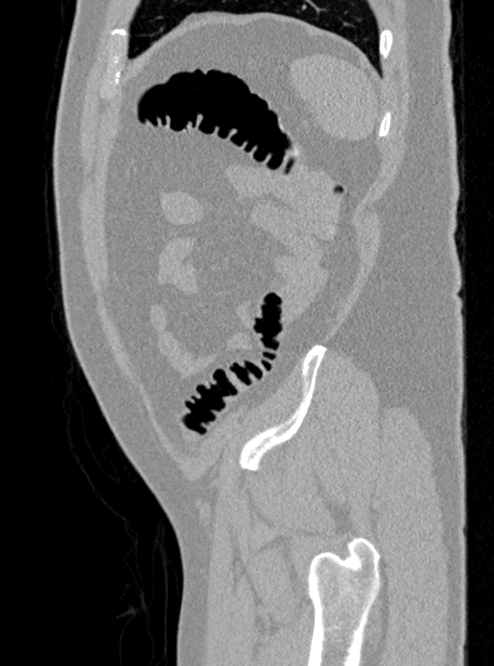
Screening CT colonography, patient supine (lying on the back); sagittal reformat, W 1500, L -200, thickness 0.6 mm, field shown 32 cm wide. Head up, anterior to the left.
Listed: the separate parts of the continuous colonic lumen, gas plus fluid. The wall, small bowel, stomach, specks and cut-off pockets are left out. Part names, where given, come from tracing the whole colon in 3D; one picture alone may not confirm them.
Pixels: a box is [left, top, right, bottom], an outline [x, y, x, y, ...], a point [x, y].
The plane lies 11 cm left of the midline. The open lumen of the colon shows in 4 places.
1. Descending colon running into the splenic flexure: outline [196, 70, 204, 75, 216, 70, 236, 76, 250, 94, 265, 101, 288, 140, 277, 167, 268, 164, 271, 152, 261, 160, 254, 157, 256, 143, 246, 150, 247, 139, 240, 145, 233, 142, 231, 138, 238, 132, 235, 127, 225, 137, 218, 134, 217, 124, 212, 132, 203, 132, 199, 128, 202, 113, 195, 116, 194, 125, 189, 119, 181, 129, 171, 128, 168, 114, 164, 124, 158, 115, 156, 124, 148, 118, 142, 122, 139, 104, 148, 90, 167, 83, 173, 75]; 3.3 cm wide; filled with gas.
2. Sigmoid-descending junction: outline [217, 369, 224, 373, 227, 381, 236, 392, 221, 397, 224, 405, 219, 410, 215, 408, 209, 409, 214, 417, 213, 420, 201, 421, 199, 423, 205, 429, 201, 433, 188, 427, 185, 423, 185, 417, 191, 412, 186, 402, 194, 404, 196, 401, 192, 397, 196, 399, 202, 397, 197, 390, 198, 386, 210, 389, 211, 386, 217, 385, 214, 377]; 1.2 cm wide; gas only.
3. Sigmoid-descending junction: [231, 362, 261, 383]; 0.6 cm wide; filled with gas.
4. Descending colon near the sigmoid colon: outline [272, 293, 275, 294, 280, 300, 280, 302, 276, 304, 280, 310, 278, 314, 279, 318, 277, 320, 280, 325, 280, 329, 272, 337, 277, 343, 275, 348, 266, 346, 262, 340, 264, 336, 263, 334, 257, 331, 254, 327, 257, 323, 256, 318, 261, 319, 263, 317, 262, 307, 266, 303, 265, 298, 268, 294]; 1.2 cm wide; gas only.